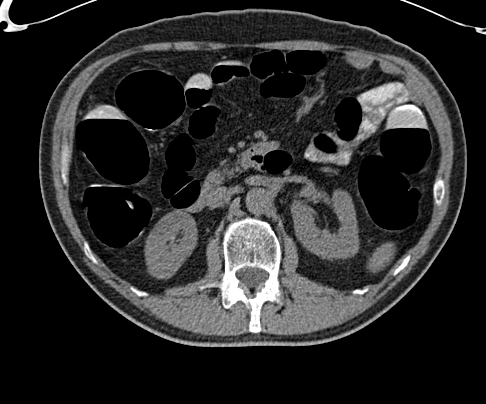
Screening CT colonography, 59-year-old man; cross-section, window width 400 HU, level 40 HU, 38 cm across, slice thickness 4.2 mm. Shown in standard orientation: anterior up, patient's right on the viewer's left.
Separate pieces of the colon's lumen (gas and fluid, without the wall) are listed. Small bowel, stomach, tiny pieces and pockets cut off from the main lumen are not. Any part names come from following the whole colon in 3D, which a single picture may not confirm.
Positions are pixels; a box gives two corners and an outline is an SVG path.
Patient prone (lying on the front): fluid settles along the front wall.
Level: about 8 cm above the iliac crests. Colon lumen: 6 pieces.
1. Loop of colon, on the patient's right: x1=84 y1=105 x2=147 y2=182; 4.2 cm wide; about 15% fluid, about 130 HU, up to 13 mm deep, fluid at x1=84 y1=105 x2=124 y2=121.
2. Loop of colon, on the patient's right: x1=85 y1=188 x2=138 y2=246; 3.1 cm wide; gas-filled, no fluid.
3. Loop of colon, on the patient's right: x1=117 y1=71 x2=183 y2=127; 4.2 cm wide; filled with gas.
4. Loop of colon, on the patient's right: x1=136 y1=198 x2=148 y2=224; 0.8 cm wide; filled with gas.
5. Loop of colon, on the patient's left: x1=360 y1=158 x2=415 y2=228; 3.3 cm wide; filled with gas.
6. Loop of colon, on the patient's left: x1=382 y1=105 x2=429 y2=170; 3.5 cm wide; 35% of it is fluid, near 140 HU, up to 21 mm deep, fluid at x1=386 y1=105 x2=428 y2=131.